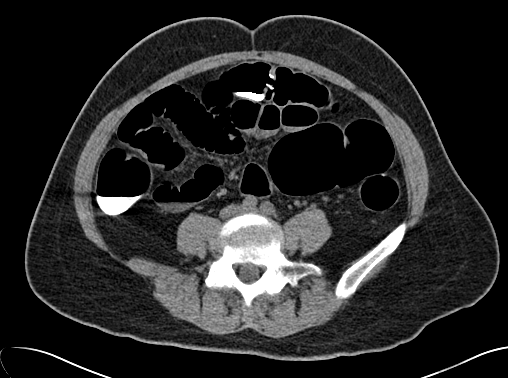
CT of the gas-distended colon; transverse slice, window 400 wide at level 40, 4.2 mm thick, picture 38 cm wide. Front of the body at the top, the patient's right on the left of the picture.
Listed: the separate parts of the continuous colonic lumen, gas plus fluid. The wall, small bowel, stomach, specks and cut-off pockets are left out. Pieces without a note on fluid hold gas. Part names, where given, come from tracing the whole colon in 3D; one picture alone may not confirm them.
Boxes give (left top right bottom), outlines (x y x y ...) and points (x y), in pixels.
Patient supine (face up): fluid settles along the back wall.
Level: about 1 cm below the top of the iliac crests. Colon lumen: 5 pieces.
1. Ascending colon, on the patient's right: (97 150 139 213); 3.1 cm wide; about 30% fluid, contrast-tagged, about 710 HU, up to 16 mm deep, fluid at (97 193 139 213).
2. Transverse colon, near the midline: (226 63 269 99); 2.2 cm wide; about 15% fluid, tagged bright, near 2160 HU, up to 7 mm deep, fluid at (237 91 262 99).
3. Sigmoid colon, on the patient's left: (269 121 392 194); 4.6 cm wide.
4. Transverse colon, on the patient's left: outline (279 68 287 69 292 75 301 74 313 80 319 88 324 88 326 90 324 101 320 105 317 105 312 101 293 100 288 97 283 104 277 103 275 101 276 91 274 88 277 82 277 70); 1.9 cm wide.
5. Sigmoid-descending junction, on the patient's left: (362 178 396 208); 2.1 cm wide.